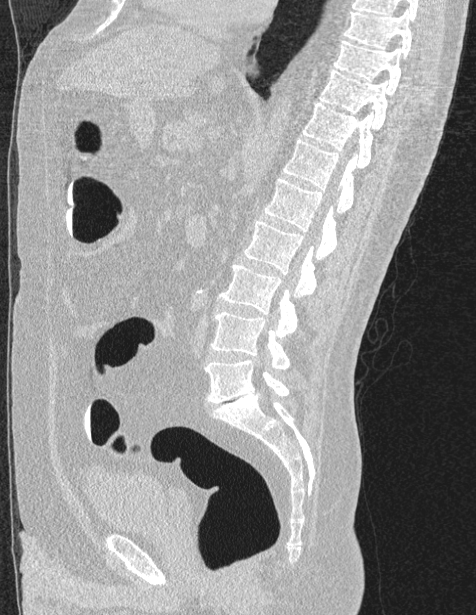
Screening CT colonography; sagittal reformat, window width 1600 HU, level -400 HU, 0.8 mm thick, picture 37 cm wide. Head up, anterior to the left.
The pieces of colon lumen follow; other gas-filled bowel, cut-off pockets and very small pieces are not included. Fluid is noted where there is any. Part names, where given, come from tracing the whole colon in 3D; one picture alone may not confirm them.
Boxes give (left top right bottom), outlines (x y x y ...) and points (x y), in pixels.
Position: prone (lying on the front), as the fluid layers on the anterior side.
The plane lies in the midline. Colon lumen: 6 pieces.
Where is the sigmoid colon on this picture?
(85 400 118 444), 2.6 cm wide, fluid fills about 15%, contrast-tagged, about 930 HU, up to 5 mm deep, fluid at (85 407 91 439); outline (132 317 142 318 149 322 153 327 153 338 146 344 139 342 134 355 125 362 113 366 103 363 101 373 95 359 97 344 110 328), 2.7 cm wide; sigmoid colon near the rectum, (113 438 125 451), 0.7 cm wide.
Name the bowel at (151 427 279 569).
Rectum near the sigmoid colon, 5.5 cm wide, almost all gas.
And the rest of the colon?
Transverse colon, (67 177 121 242), 3.7 cm wide, about 10% fluid, tagged (780 HU), up to 8 mm deep, fluid at (67 183 76 236).
Transverse colon, (75 122 100 151), 1.8 cm wide.